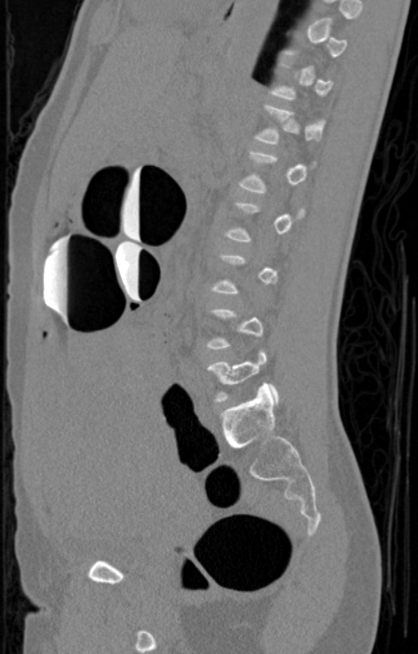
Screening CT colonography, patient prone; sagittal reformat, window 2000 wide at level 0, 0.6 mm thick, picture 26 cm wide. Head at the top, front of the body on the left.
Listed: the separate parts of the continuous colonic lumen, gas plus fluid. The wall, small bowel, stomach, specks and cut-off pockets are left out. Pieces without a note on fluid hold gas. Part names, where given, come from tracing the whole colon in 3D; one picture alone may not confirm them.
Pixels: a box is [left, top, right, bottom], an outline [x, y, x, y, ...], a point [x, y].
The plane lies 2 cm left of the midline. The open lumen of the colon shows in 6 places.
1. Colonic loop: [43, 235, 159, 331]; 4.9 cm wide; about 40% fluid, contrast-tagged, about 870 HU, up to 18 mm deep, fluid at [43, 235, 72, 324] and [112, 247, 142, 301].
2. Colonic loop: [83, 166, 185, 244]; 3.7 cm wide; 20% of it is fluid, tagged (800 HU), up to 15 mm deep, fluid at [119, 168, 142, 240].
3. Colonic loop: outline [175, 384, 187, 394, 197, 421, 211, 433, 217, 446, 215, 460, 200, 470, 194, 470, 186, 462, 181, 461, 176, 429, 170, 425, 164, 413, 162, 399]; 2.3 cm wide.
4. Rectum: [182, 560, 207, 588]; 1.2 cm wide.
5. Colonic loop: [195, 514, 290, 590]; 4.5 cm wide.
6. Colonic loop: [206, 466, 238, 507]; 2.0 cm wide.